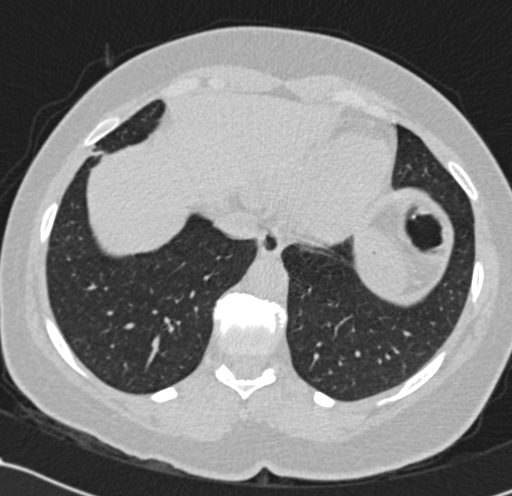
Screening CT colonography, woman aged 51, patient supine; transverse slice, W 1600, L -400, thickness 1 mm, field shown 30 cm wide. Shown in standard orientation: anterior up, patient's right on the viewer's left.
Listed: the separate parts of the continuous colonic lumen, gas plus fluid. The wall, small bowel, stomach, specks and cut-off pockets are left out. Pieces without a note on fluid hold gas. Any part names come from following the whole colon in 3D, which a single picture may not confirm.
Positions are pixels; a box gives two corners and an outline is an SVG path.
Level: about 19 cm above the iliac crests. One piece of colon lumen.
1. Splenic flexure, on the patient's left: x1=407 y1=216 x2=440 y2=249; 1.7 cm wide.